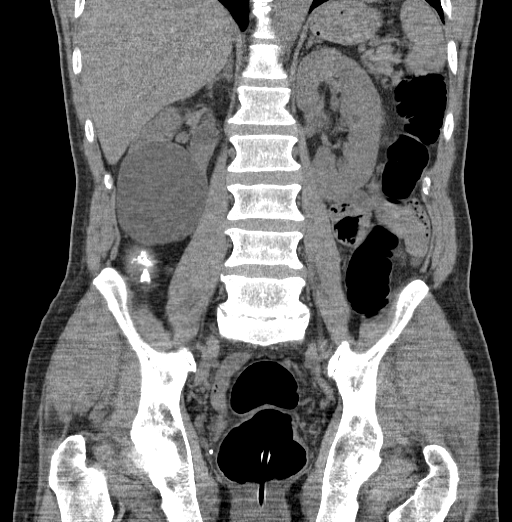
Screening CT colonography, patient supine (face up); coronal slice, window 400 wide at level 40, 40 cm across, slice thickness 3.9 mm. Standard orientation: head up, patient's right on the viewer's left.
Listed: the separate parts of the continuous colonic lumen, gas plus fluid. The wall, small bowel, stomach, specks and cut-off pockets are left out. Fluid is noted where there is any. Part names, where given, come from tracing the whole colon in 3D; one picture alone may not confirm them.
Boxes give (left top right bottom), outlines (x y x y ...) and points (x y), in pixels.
Colon lumen: 6 pieces.
| Part | Side | Place | Width | Content |
| --- | --- | --- | --- | --- |
| ascending colon | on the patient's right | outline (136 236 142 236 139 240 141 242 153 244 150 248 160 261 157 264 157 269 154 273 144 273 141 271 136 279 133 280 130 277 131 273 128 271 122 256 120 255 113 258 113 254 124 254 126 249 136 244) | 2.2 cm | filled with fluid, about 110 HU |
| rectum | near the midline | outline (266 410 276 411 287 419 290 440 302 448 304 462 298 469 283 473 281 477 276 474 266 479 272 458 271 442 267 438 259 451 258 481 251 477 243 481 230 478 218 461 225 439 234 429) | 3.0 cm | gas |
| upper rectum or lowest sigmoid colon | near the midline | (232 362 297 411) | 3.1 cm | gas |
| descending colon near the sigmoid colon | on the patient's left | outline (381 230 395 238 393 245 384 248 388 255 378 255 390 264 385 284 387 293 381 299 383 303 380 306 369 311 359 311 353 307 358 302 348 297 349 290 355 287 353 284 347 284 348 269 359 249 369 245 372 234) | 3.0 cm | gas |
| descending colon | on the patient's left | (383 138 426 197) | 2.1 cm | gas |
| descending colon | on the patient's left | (398 76 445 141) | 3.0 cm | gas |